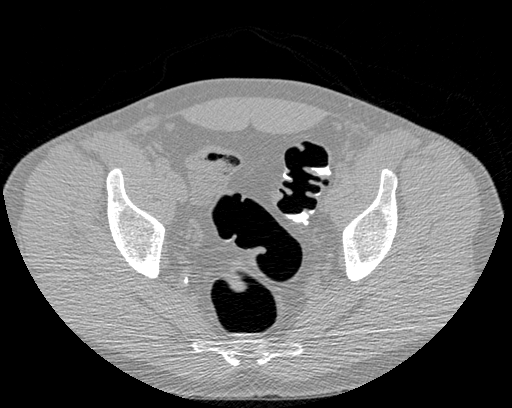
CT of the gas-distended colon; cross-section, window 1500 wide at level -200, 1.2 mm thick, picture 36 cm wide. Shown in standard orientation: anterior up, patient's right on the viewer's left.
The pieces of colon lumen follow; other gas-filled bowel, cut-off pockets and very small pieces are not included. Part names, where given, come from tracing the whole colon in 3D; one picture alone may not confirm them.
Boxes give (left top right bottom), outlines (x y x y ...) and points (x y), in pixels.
Patient supine: fluid settles along the posterior wall.
The slice lies about 11 cm below the top of the iliac crests. 3 separate pieces of colon lumen.
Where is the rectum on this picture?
Near the midline, (211 277 275 332), 2.9 cm wide, gas, with bright residue at its wall.
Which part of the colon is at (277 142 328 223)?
Sigmoid colon, 1.9 cm wide, fluid fills about 15%, contrast-tagged, about 1080 HU, up to 11 mm deep, fluid at (312 165 328 174) and (285 208 314 223).
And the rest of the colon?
Sigmoid colon near the rectum, near the midline, outline (234 194 240 195 241 202 246 198 262 207 298 243 300 263 290 277 276 280 263 272 257 262 258 255 267 251 263 245 244 248 235 242 236 233 227 238 219 235 213 218 214 209 221 198), 2.7 cm wide, no fluid.
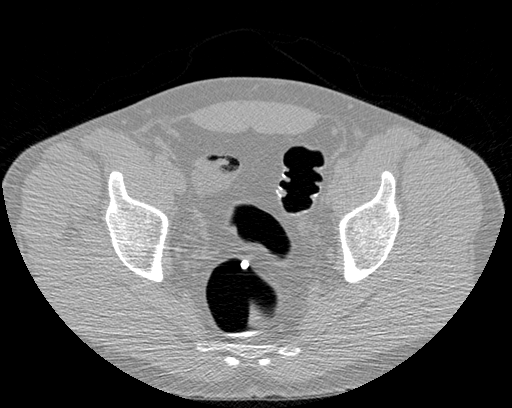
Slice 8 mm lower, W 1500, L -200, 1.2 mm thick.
3 separate pieces of colon lumen.
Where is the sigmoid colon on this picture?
Sigmoid colon near the rectum, near the midline, outline (241 206 251 206 259 209 269 214 278 223 288 240 288 249 284 254 274 253 260 241 248 240 238 233 237 224 233 222 233 217 237 208), 2.3 cm wide, filled with gas; on the patient's left, (280 147 322 211), 1.8 cm wide, gas, with bright residue at its wall.
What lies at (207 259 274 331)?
Rectum, 2.9 cm wide, gas-filled; some tagged residue lies along the wall.
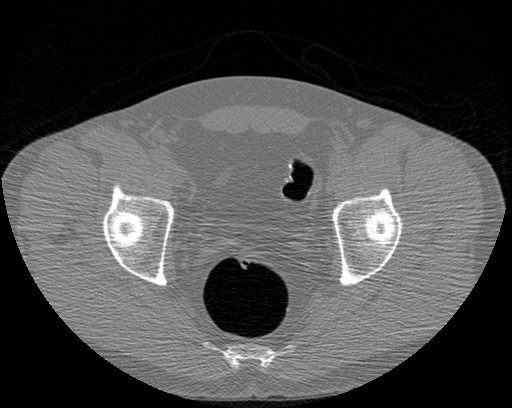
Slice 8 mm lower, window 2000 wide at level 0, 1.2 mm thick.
2 separate pieces of colon lumen.
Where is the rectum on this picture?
Near the midline, (204 259 287 336), 4.6 cm wide, gas only.
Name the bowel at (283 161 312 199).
Sigmoid colon, 1.4 cm wide, gas-filled; some tagged residue lies along the wall.